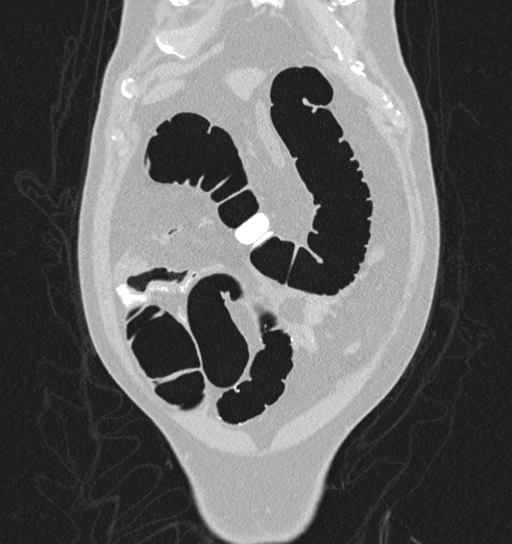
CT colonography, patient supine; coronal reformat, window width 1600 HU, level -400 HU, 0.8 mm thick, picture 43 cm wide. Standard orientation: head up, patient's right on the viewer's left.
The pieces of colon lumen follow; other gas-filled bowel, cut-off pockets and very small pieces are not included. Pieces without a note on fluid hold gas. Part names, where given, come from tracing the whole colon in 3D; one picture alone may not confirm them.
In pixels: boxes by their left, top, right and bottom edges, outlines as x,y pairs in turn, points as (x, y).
7 separate pieces of colon lumen.
1. Cecum near the ascending colon, on the patient's right: outline (150,306,159,309,151,315,150,320,167,312,183,327,193,342,198,366,181,368,164,376,147,375,132,348,136,334,128,338,127,327,129,322); 4.6 cm wide.
2. Transverse colon near the hepatic flexure, on the patient's right: outline (183,112,203,117,209,124,207,134,213,127,222,129,236,149,246,184,219,201,211,195,229,176,205,190,201,187,203,174,196,184,190,184,189,178,182,183,156,181,149,173,151,161,146,156,150,139,158,135,156,130,161,124); 4.8 cm wide.
3. Cecum, on the patient's right: (l=155, t=371, r=203, b=408); 2.5 cm wide.
4. Sigmoid colon, on the patient's right: (l=188, t=274, r=248, b=386); 3.8 cm wide.
5. Sigmoid colon, near the midline: outline (265,314,274,319,273,326,267,330,269,332,278,330,289,337,292,365,285,378,280,379,283,390,274,402,269,405,264,403,259,413,243,421,228,422,220,415,217,403,225,392,232,389,238,393,240,383,252,380,252,363,257,353,266,346,261,331,261,318); 2.8 cm wide; gas-filled; some tagged residue lies along the wall.
6. Transverse colon, near the midline: outline (245,190,252,193,258,206,255,212,246,219,248,220,257,213,263,213,268,219,267,230,272,233,258,245,242,243,236,237,236,231,245,220,236,227,228,226,222,220,218,209,220,205); 2.7 cm wide; fluid fills about 45%, tagged (1110 HU), fluid at (l=235, t=213, r=272, b=245).
7. Transverse colon, on the patient's left: outline (294,67,315,68,331,87,326,104,305,96,301,102,312,113,319,108,331,113,342,132,337,140,352,151,348,159,358,163,355,170,361,171,365,200,371,203,363,259,352,281,333,294,297,288,287,279,280,283,250,258,277,237,293,243,289,274,299,248,324,261,308,244,309,233,319,233,313,222,321,205,314,203,298,157,271,116,273,82); 4.3 cm wide.